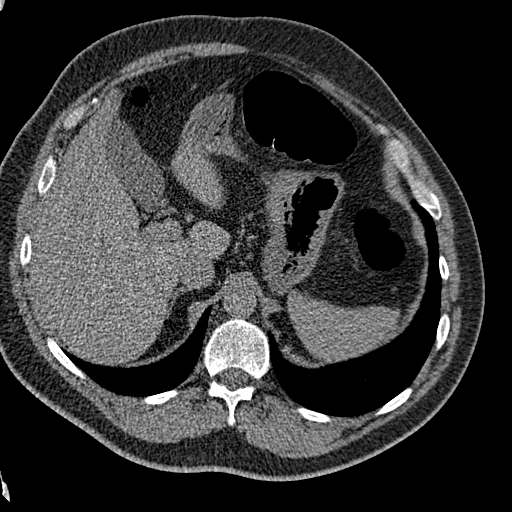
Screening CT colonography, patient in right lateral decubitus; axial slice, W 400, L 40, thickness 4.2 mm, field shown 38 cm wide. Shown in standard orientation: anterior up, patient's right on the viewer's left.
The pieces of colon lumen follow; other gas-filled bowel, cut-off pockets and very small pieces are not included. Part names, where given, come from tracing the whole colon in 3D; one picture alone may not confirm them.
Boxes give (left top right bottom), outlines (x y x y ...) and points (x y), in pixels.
Level: about 17 cm above the top of the iliac crests. The open lumen of the colon shows in 2 places.
1. Transverse colon, on the patient's left: (245 72 354 162); 4.8 cm wide; gas only.
2. Splenic flexure, on the patient's left: (358 216 401 268); 2.6 cm wide; no fluid.